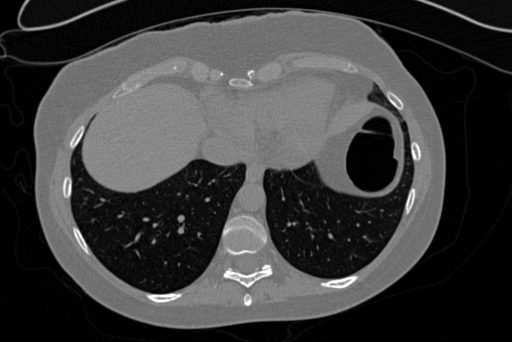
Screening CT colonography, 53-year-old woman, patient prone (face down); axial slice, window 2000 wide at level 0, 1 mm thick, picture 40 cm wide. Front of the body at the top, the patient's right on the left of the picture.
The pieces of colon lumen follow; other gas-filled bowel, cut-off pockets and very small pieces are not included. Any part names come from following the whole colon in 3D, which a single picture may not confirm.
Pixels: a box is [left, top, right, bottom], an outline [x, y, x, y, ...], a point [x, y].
Level: about 20 cm above the top of the iliac crests. Colon lumen: one piece.
1. Splenic flexure, on the patient's left: [347, 117, 396, 190]; 3.7 cm wide; filled with gas.